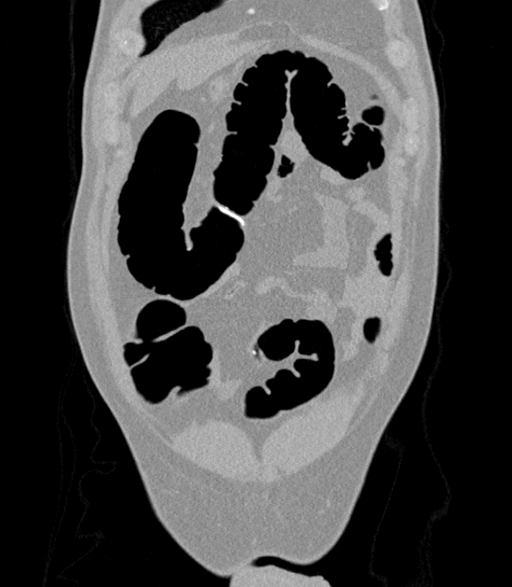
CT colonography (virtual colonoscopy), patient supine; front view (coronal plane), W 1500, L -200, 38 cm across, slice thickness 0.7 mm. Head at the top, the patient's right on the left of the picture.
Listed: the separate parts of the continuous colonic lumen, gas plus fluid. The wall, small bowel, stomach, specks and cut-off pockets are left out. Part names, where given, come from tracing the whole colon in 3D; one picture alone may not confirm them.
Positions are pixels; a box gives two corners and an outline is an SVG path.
The open lumen of the colon shows in 5 places.
1. Transverse colon running into the hepatic flexure, on the patient's right: outline M167 110L192 117L199 130L193 143L195 161L181 204L183 220L179 228L185 250L193 249L191 230L203 224L212 208L224 207L239 216L241 222L237 224L243 237L234 260L217 279L183 300L170 293H158L155 285L149 288L137 280L127 263L130 254L122 252L118 241V200L138 145L155 118Z; 4.7 cm wide; under 5% fluid, tagged bright, near 780 HU, fluid at x1=217 y1=208 x2=241 y2=221.
2. Cecum, on the patient's right: outline M155 301L182 308L184 322L151 342L159 343L194 326L209 345L211 358L205 365L209 369L205 384L182 391L176 385L164 398L153 402L137 389L131 373L150 353L129 364L125 346L144 342L138 336L137 319L144 307Z; 3.8 cm wide; gas only.
3. Transverse colon, near the midline: outline M282 51L326 67L331 76L326 86L336 85L344 97L340 109L345 111L336 116L347 118L341 143L349 144L358 124L375 128L382 161L373 168L368 159L366 171L348 178L310 153L291 111L298 69L286 68L285 112L275 142L268 145L272 164L263 189L240 214L214 192L225 139L237 134L228 129L226 115L233 103H242L234 90L249 84L243 80L246 70L257 68L263 55Z; 3.6 cm wide; gas only.
4. Sigmoid colon, on the patient's left: outline M288 319L294 323L319 321L325 326L333 348L331 377L325 387L306 401L280 408L270 416H248L246 396L251 389L260 387L269 395L271 390L266 382L279 371L286 369L299 378L301 374L294 366L297 360H319L316 352H299L297 338L287 356L278 360L266 356L258 339Z; 2.5 cm wide; filled with gas.
5. Transverse colon near the left colic (splenic) flexure, on the patient's left: x1=363 y1=107 x2=382 y2=124; 1.2 cm wide; gas only.